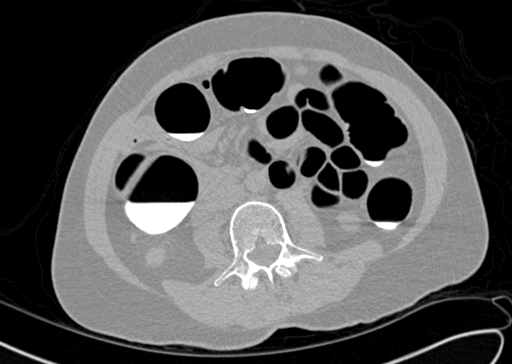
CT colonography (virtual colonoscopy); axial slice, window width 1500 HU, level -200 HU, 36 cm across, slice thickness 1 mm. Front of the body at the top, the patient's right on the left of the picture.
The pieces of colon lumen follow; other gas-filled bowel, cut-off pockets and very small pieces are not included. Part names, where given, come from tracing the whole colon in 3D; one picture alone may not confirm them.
In pixels: boxes by their left, top, right and bottom edges, outlines as x,y pairs in turn, points as (x, y).
Position: supine (lying on the back), as the fluid layers on the back side.
Height: about 4 cm above the top of the iliac crests. 6 separate pieces of colon lumen.
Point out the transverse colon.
On the patient's right, (l=155, t=83, r=209, b=132), 3.4 cm wide, gas, with bright residue at its wall; near the midline, (l=212, t=58, r=283, b=112), 3.5 cm wide, under 5% fluid, tagged (1450 HU), up to 5 mm deep, fluid at (l=243, t=106, r=253, b=112); on the patient's left, outline (347,83,361,83,382,94,385,98,383,102,405,127,405,140,391,147,378,165,367,163,362,152,350,141,350,123,342,118,335,106,333,92), 3.4 cm wide, a little fluid, tagged bright, near 760 HU, up to 5 mm deep, fluid at (l=365, t=159, r=383, b=165).
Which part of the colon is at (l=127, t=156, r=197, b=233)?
Ascending colon, 4.1 cm wide, fluid fills about 40%, tagged bright, near 970 HU, up to 24 mm deep, fluid at (l=127, t=200, r=194, b=233).
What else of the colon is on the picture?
Ascending colon, on the patient's right, outline (131,155,142,156,142,159,129,175,123,184,122,188,120,188,116,184,116,175,122,162), 1.0 cm wide, gas only.
Descending colon, on the patient's left, (l=367, t=178, r=410, b=228), 3.0 cm wide, about 10% fluid, tagged (1230 HU), up to 6 mm deep, fluid at (l=375, t=220, r=398, b=228).